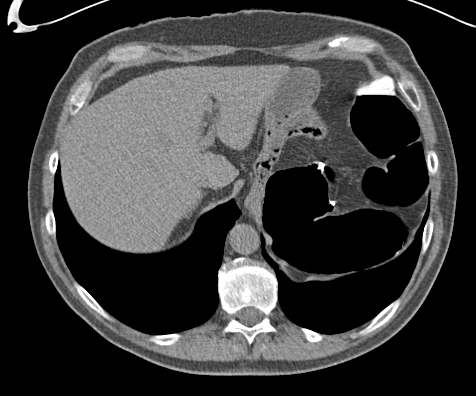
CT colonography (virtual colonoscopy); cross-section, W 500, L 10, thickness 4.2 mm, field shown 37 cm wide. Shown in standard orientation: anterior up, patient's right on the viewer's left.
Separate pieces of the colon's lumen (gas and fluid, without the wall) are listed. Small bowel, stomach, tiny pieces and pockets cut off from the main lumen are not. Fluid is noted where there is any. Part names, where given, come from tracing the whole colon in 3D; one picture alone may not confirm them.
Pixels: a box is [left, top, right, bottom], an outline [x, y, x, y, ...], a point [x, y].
The fluid lies against the front wall of the bowel, so the patient is prone (lying on the front).
The slice lies about 17 cm above the iliac crests. 2 separate pieces of colon lumen.
1. Colon, on the patient's left: outline [309, 166, 324, 179, 326, 203, 331, 205, 330, 210, 315, 215, 313, 223, 362, 210, 385, 212, 396, 217, 403, 228, 404, 239, 399, 247, 375, 263, 332, 272, 307, 270, 280, 256, 264, 224, 267, 187, 277, 172]; 4.3 cm wide; gas, with bright residue at its wall.
2. Colon, on the patient's left: outline [380, 77, 392, 80, 396, 98, 417, 127, 417, 136, 400, 150, 420, 144, 427, 182, 419, 195, 407, 203, 377, 199, 364, 186, 369, 170, 376, 168, 388, 174, 398, 155, 396, 151, 387, 156, 371, 151, 352, 125, 357, 90]; 4.2 cm wide; about 10% fluid, contrast-tagged, about 270 HU, up to 17 mm deep, fluid at [357, 77, 397, 98].